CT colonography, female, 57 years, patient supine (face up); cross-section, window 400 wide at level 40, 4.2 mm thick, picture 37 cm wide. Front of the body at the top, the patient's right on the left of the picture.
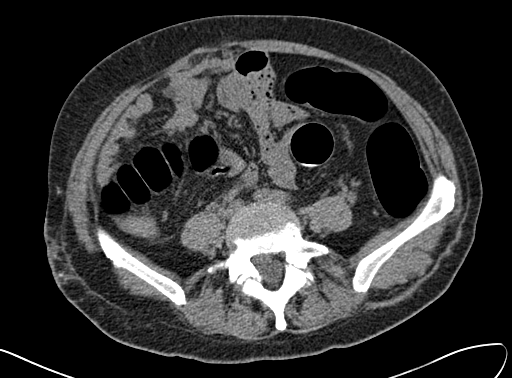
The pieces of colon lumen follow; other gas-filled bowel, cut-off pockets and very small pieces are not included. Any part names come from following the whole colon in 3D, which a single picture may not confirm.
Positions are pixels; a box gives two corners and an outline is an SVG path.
Height: about 2 cm below the top of the iliac crests. 8 separate pieces of colon lumen.
1. Ascending colon near the cecum, on the patient's right: x1=106 y1=187 x2=125 y2=208; 1.2 cm wide; gas only.
2. Ascending colon near the cecum, on the patient's right: outline M125 167H128L133 170L146 188V196L141 200H137L131 197L121 185L119 174Z; 1.4 cm wide; filled with gas.
3. Upper cecum or lowest ascending colon, on the patient's right: x1=136 y1=149 x2=168 y2=188; 1.9 cm wide; gas only.
4. Upper cecum or lowest ascending colon, on the patient's right: x1=167 y1=150 x2=178 y2=168; 0.5 cm wide; gas only.
5. Cecum, on the patient's right: x1=191 y1=138 x2=214 y2=168; 1.7 cm wide; no fluid.
6. Sigmoid colon, on the patient's left: x1=287 y1=68 x2=384 y2=117; 2.8 cm wide; no fluid.
7. Sigmoid colon, on the patient's left: x1=292 y1=124 x2=331 y2=162; 2.7 cm wide; gas-filled, no fluid.
8. Junction of the sigmoid and descending colon, on the patient's left: x1=368 y1=124 x2=424 y2=215; 3.5 cm wide; filled with gas.